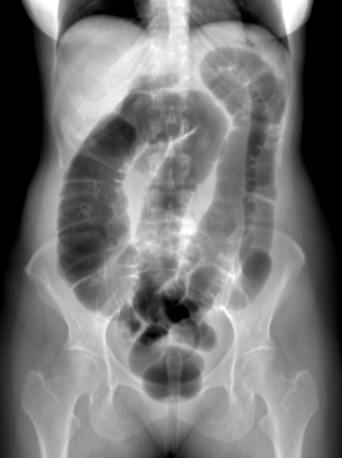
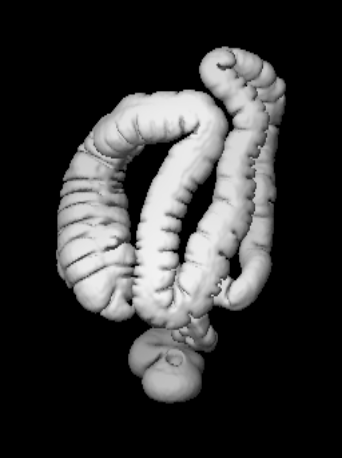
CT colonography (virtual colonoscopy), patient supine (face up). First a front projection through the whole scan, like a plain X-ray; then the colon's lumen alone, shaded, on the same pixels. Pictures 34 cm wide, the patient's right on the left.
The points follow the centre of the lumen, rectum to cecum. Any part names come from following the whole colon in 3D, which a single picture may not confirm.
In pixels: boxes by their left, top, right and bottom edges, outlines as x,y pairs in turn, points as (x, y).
Rectum: (167, 393) to (162, 379) to (168, 364) to (150, 360).
Rectosigmoid region: (150, 360) to (173, 342) to (180, 315).
Sigmoid colon: (180, 315) to (149, 308) to (149, 284) to (174, 278) to (174, 300) to (188, 324) to (205, 337) to (190, 310) to (203, 279) to (229, 300) to (243, 294).
Junction of the sigmoid and descending colon: (243, 294) to (257, 267) to (255, 242) to (258, 223).
Descending colon: (258, 223) to (260, 185) to (261, 154) to (265, 116) to (263, 84) to (260, 76).
Splenic flexure: (260, 76) to (228, 57) to (215, 81).
Transverse colon: (215, 81) to (245, 105) to (245, 141) to (233, 178) to (229, 216) to (207, 246) to (198, 284) to (170, 310) to (152, 282) to (154, 244) to (162, 206) to (182, 170) to (208, 140) to (192, 111) to (181, 113).
Hepatic flexure: (181, 113) to (145, 119) to (117, 136).
Ascending colon: (117, 136) to (101, 161) to (94, 199) to (88, 238).
Cecum-ascending junction: (88, 238) to (96, 262).
Cecum: (96, 262) to (114, 295) to (116, 304).
Length along the centre, lowest rectum to cecum: 174 cm. Gas 1,900 mL, fluid 50 mL. Most fluid lies in the ascending colon (30 mL). The lumen is widest in the ascending colon (4.9 cm). Above the iliac crests, the splenic flexure rises 17 cm and the hepatic flexure 10 cm. The transverse colon reaches down to 8 cm below the iliac crests.